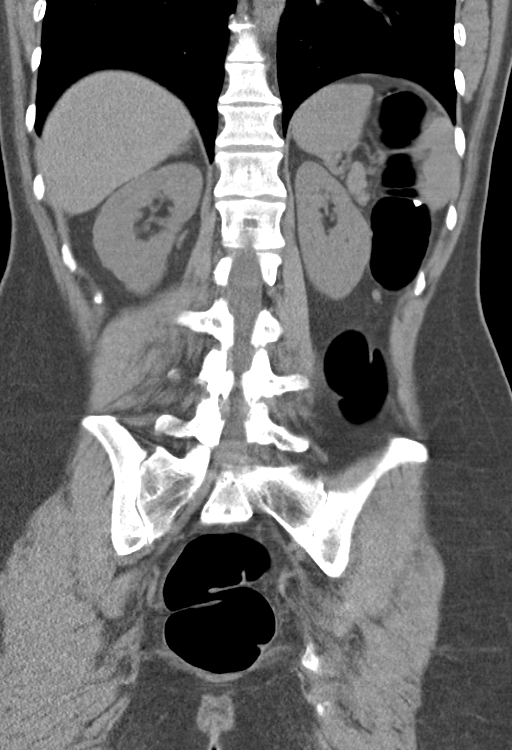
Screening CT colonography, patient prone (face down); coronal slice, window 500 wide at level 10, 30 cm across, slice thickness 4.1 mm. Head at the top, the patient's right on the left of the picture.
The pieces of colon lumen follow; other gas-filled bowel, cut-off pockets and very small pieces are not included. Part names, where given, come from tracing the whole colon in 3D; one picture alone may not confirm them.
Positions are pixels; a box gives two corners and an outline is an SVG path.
5 separate pieces of colon lumen.
| Part | Side | Place | Width | Content |
| --- | --- | --- | --- | --- |
| rectum near the sigmoid colon | - | x1=165 y1=536 x2=273 y2=671 | 3.8 cm | gas only |
| descending colon | on the patient's left | outline M347 335H354L361 340L367 371H371L375 355L380 373L381 387L378 397L358 414L346 409L345 403L349 398L332 382L327 371L329 351L337 340Z | 2.3 cm | filled with gas |
| descending colon | on the patient's left | x1=372 y1=198 x2=427 y2=286 | 3.1 cm | gas only |
| descending colon running into the splenic flexure | on the patient's left | outline M397 94H404L405 96L415 98L419 102V110L417 115L414 116L410 122L403 126L405 127L399 128L397 133L398 136L394 137L393 135L396 133V128L398 126L395 123H388L389 109L387 105L388 101Z | 1.6 cm | gas-filled, no fluid |
| descending colon | on the patient's left | x1=390 y1=169 x2=407 y2=185 | 0.9 cm | no fluid |